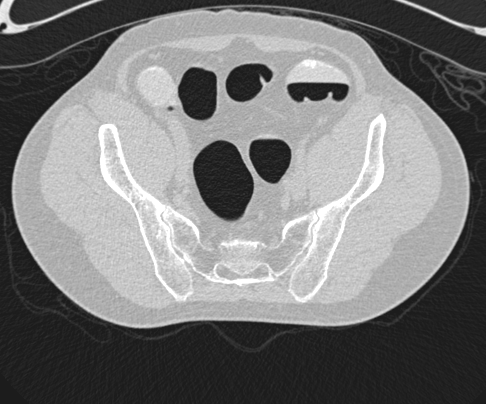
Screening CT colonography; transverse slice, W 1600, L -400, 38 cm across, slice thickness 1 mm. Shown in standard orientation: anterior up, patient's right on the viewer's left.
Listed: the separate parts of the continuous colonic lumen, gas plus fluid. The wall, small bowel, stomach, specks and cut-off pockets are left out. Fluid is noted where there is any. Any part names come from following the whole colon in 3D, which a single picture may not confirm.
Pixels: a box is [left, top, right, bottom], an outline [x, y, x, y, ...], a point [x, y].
Patient prone (face down): fluid settles along the anterior wall.
Level: about 8 cm below the top of the iliac crests. Colon lumen: 5 pieces.
Colonic loop, on the patient's right, at [179, 68, 215, 119]: 2.9 cm wide. Colonic loop, near the midline, at [194, 141, 253, 218]: 4.2 cm wide. Colonic loop, near the midline, at [226, 64, 271, 100]: 2.5 cm wide. Colonic loop, near the midline, at [250, 133, 290, 182]: 3.0 cm wide, about 10% fluid, not tagged, about 60 HU, up to 5 mm deep, fluid at [256, 133, 277, 139]. Colonic loop, on the patient's left, at [287, 59, 348, 100]: 2.9 cm wide, fluid fills about 60%, about 160 HU, up to 21 mm deep, fluid at [287, 59, 348, 85].